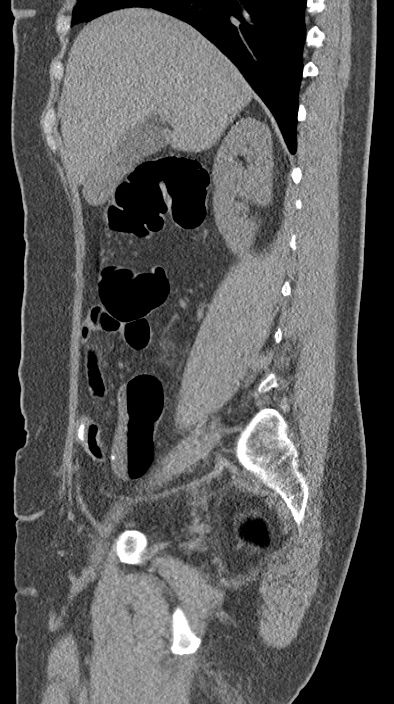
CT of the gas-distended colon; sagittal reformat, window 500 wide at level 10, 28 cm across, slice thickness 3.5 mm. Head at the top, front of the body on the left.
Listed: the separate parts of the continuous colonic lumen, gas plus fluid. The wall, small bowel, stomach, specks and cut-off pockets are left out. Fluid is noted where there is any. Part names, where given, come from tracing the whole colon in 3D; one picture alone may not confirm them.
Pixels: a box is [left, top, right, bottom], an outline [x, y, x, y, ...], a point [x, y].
Position: prone, as the fluid layers on the front side.
The plane lies 4 cm right of the midline. 3 separate pieces of colon lumen.
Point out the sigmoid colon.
[109, 376, 162, 478], 3.0 cm wide, about 35% fluid, untagged (30 HU), fluid at [109, 384, 136, 478].
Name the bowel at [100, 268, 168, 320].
Transverse colon, 2.6 cm wide.
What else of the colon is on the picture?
Transverse colon running into the right colic (hepatic) flexure, outline [167, 158, 194, 161, 198, 164, 195, 171, 202, 169, 207, 174, 202, 220, 194, 226, 184, 226, 174, 219, 173, 194, 161, 175, 156, 182, 165, 206, 164, 212, 156, 213, 161, 220, 160, 228, 150, 229, 144, 221, 141, 225, 145, 232, 139, 234, 106, 222, 101, 216, 103, 210, 113, 207, 125, 211, 117, 201, 117, 190, 124, 182, 129, 185, 132, 182, 129, 176, 144, 164], 2.7 cm wide, a little fluid, up to 6 mm deep, fluid at [101, 210, 109, 222].